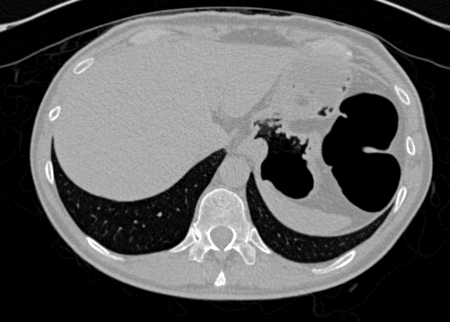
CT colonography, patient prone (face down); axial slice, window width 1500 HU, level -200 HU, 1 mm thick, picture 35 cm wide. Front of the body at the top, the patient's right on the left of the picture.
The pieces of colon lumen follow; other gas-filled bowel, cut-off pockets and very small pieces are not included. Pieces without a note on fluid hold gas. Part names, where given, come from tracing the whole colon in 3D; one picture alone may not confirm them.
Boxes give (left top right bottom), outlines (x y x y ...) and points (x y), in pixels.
The slice lies about 18 cm above the iliac crests. Colon lumen: one piece.
Left colic (splenic) flexure, on the patient's left, at (322 93 399 211): 4.2 cm wide.
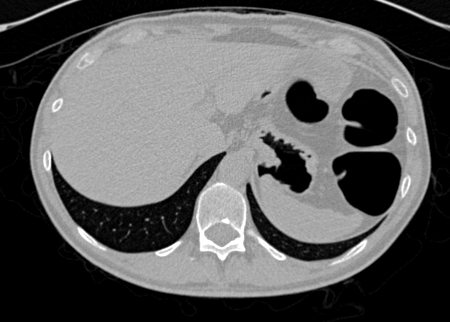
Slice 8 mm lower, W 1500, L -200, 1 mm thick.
Colon lumen: 3 pieces.
Transverse colon, on the patient's left, at (287 81 327 121): 2.3 cm wide. Descending colon near the left colic (splenic) flexure, on the patient's left, at (333 152 400 215): 4.1 cm wide. Left colic (splenic) flexure running into the transverse colon, on the patient's left, at (342 90 397 145): 2.9 cm wide.
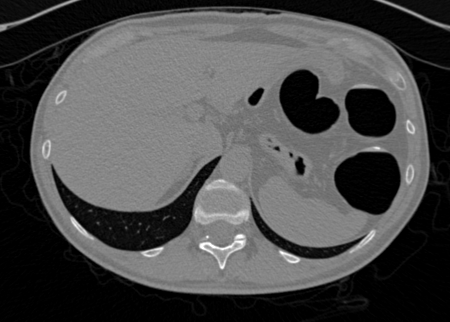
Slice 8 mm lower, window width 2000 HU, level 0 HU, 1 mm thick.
3 separate pieces of colon lumen.
Transverse colon, on the patient's left, at (280 70 338 132): 2.8 cm wide. Descending colon near the left colic (splenic) flexure, on the patient's left, at (335 153 399 213): 4.5 cm wide. Transverse colon near the left colic (splenic) flexure, on the patient's left, at (345 85 394 135): 3.4 cm wide.